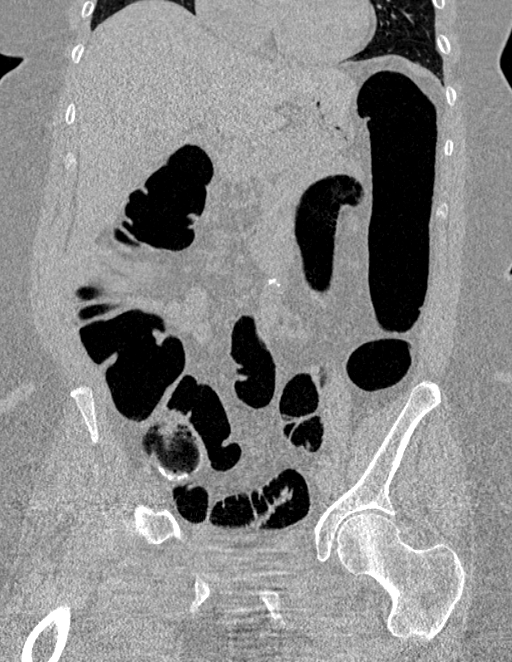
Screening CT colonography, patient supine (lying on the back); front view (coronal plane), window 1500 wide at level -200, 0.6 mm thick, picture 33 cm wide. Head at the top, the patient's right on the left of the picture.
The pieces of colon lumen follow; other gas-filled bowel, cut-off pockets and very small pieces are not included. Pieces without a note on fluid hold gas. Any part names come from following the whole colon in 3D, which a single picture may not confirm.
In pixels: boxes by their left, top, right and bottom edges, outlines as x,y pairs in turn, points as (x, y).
Colon lumen: 10 pieces.
1. Colonic loop, on the patient's right: (l=79, t=288, r=94, b=298); 0.6 cm wide.
2. Colonic loop, on the patient's right: (l=80, t=305, r=104, b=318); 0.6 cm wide.
3. Colonic loop, on the patient's right: outline (131,310,161,319,163,331,153,327,150,332,155,344,161,347,167,338,178,339,184,358,182,370,164,388,149,414,140,420,140,416,128,417,118,410,106,378,107,369,119,354,114,351,95,362,80,333,86,325,106,322); 3.6 cm wide.
4. Colonic loop, on the patient's right: outline (188,144,201,149,212,168,204,185,200,214,192,211,185,216,191,222,186,228,192,230,192,240,181,249,138,240,123,225,124,221,133,225,126,215,131,193,139,190,146,196,148,178,167,166,170,157); 3.4 cm wide.
5. Colonic loop, on the patient's right: (l=144, t=431, r=199, b=478); 2.5 cm wide; gas-filled; some tagged residue lies along the wall.
6. Colonic loop, on the patient's right: outline (186,376,193,378,198,387,209,387,223,408,229,432,220,442,224,450,216,459,228,468,214,468,217,462,210,458,206,443,191,421,200,402,189,396,173,395); 2.0 cm wide; a trace of fluid.
7. Colonic loop, near the midline: (l=231, t=317, r=274, b=407); 1.9 cm wide.
8. Colonic loop, on the patient's left: outline (335,176,352,178,361,189,359,196,354,197,355,204,339,203,333,220,331,272,326,287,318,289,313,288,306,277,295,230,296,217,304,193,316,182); 2.4 cm wide.
9. Colonic loop, on the patient's left: (l=347, t=339, r=410, b=390); 3.0 cm wide.
10. Colonic loop, on the patient's left: (l=357, t=72, r=436, b=331); 4.2 cm wide.